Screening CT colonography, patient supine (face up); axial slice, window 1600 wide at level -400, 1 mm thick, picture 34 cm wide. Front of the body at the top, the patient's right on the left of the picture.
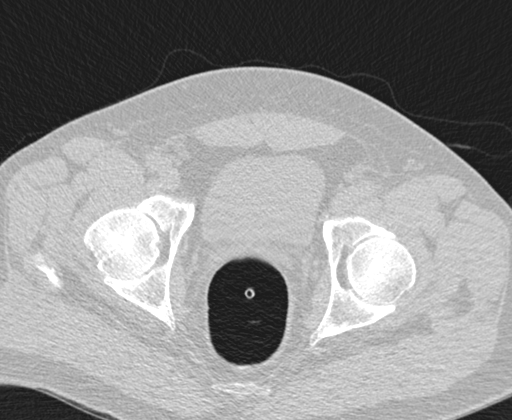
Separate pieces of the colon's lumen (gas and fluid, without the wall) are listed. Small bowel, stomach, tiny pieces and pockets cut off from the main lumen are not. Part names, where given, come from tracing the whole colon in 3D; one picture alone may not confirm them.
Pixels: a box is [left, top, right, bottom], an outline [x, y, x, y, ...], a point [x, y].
Level: about 14 cm below the top of the iliac crests. One piece of colon lumen.
1. Rectum, near the midline: [208, 259, 287, 363]; 5.2 cm wide; filled with gas.
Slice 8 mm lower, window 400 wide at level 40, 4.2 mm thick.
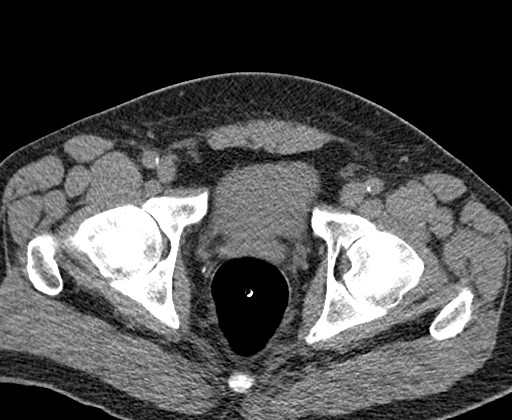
Colon lumen: one piece.
1. Rectum, near the midline: [213, 261, 286, 351]; 4.4 cm wide; no fluid.
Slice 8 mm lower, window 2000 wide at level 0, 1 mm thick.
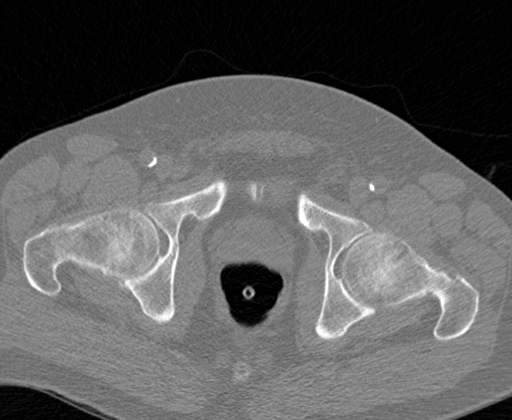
One piece of colon lumen.
1. Rectum, near the midline: [221, 265, 281, 324]; 3.3 cm wide; no fluid.